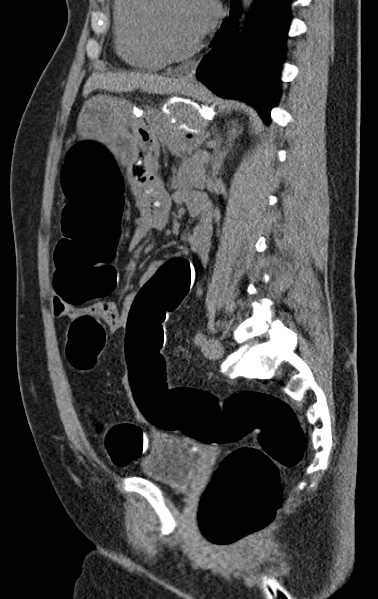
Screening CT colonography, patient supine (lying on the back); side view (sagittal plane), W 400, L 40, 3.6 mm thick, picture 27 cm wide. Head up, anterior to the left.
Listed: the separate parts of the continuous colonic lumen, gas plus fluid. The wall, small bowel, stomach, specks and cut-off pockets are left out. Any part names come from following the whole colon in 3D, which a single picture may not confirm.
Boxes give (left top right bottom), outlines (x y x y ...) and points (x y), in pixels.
The plane lies 3 cm left of the midline. 5 separate pieces of colon lumen.
| Part | Place | Width | Content |
| --- | --- | --- | --- |
| transverse colon | (54 143 122 302) | 3.7 cm | gas-filled, no fluid |
| sigmoid colon | (67 318 104 367) | 2.6 cm | gas only |
| sigmoid colon | (107 425 146 464) | 2.5 cm | fluid fills about 10%, tagged (370 HU), up to 4 mm deep, fluid at (141 431 146 452) |
| sigmoid colon near the rectum | outline (174 259 191 264 194 276 192 286 174 308 163 311 164 318 159 322 162 340 156 352 163 361 164 389 207 393 215 400 220 414 225 412 225 404 240 393 272 397 288 407 301 432 302 450 294 463 285 464 265 449 260 440 262 426 252 426 232 441 208 442 181 427 169 429 154 423 137 403 126 351 131 309 146 283) | 3.0 cm | under 5% fluid, tagged (800 HU), up to 4 mm deep, fluid at (189 264 194 281) |
| rectum | (200 450 279 543) | 4.9 cm | no fluid |